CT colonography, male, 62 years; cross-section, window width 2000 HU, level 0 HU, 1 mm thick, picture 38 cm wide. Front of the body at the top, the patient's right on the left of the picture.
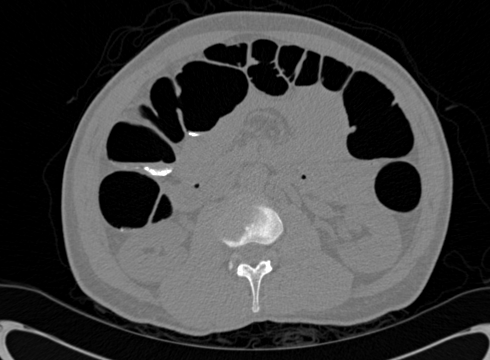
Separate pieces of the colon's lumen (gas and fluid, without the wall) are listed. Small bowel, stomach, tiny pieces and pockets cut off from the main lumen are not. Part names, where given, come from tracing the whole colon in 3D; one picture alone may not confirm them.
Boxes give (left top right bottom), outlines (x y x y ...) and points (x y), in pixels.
Position: supine, as the fluid layers on the back side.
Level: about 7 cm above the top of the iliac crests. The open lumen of the colon shows in 6 places.
| Part | Side | Place | Width | Content |
| --- | --- | --- | --- | --- |
| ascending colon | on the patient's right | (99 172 158 227) | 4.2 cm | gas-filled, no fluid |
| transverse colon | on the patient's right | outline (120 122 145 127 163 140 174 156 175 165 172 171 163 176 154 175 147 172 138 161 109 158 108 138 113 127) | 2.9 cm | fluid fills about 15%, tagged (490 HU), up to 13 mm deep, fluid at (139 160 175 176) |
| transverse colon | on the patient's right | outline (195 61 239 70 247 82 246 93 206 130 187 129 183 112 177 106 175 112 183 136 175 142 143 114 141 107 150 109 158 117 150 96 153 85 167 78 178 98 182 88 176 76 185 65) | 4.2 cm | gas, with bright residue at its wall |
| ascending colon | on the patient's right | outline (163 195 167 198 169 202 170 214 166 217 162 217 156 221 153 221 153 217 158 207 158 204) | 1.1 cm | no fluid |
| transverse colon | on the patient's left | (343 72 412 158) | 4.0 cm | no fluid |
| descending colon | on the patient's left | (375 162 420 211) | 3.5 cm | gas-filled, no fluid |